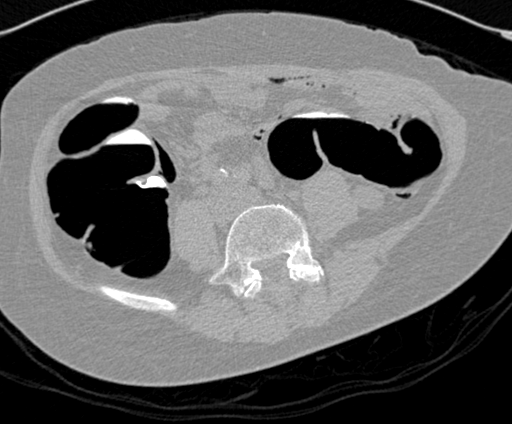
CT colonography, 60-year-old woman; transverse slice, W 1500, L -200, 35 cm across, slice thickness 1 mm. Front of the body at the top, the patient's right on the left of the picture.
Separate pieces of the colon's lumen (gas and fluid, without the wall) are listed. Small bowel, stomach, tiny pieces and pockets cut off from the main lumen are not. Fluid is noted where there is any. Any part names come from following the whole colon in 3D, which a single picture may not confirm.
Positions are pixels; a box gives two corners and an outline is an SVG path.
The fluid lies against the anterior wall of the bowel, so the patient is prone (lying on the front).
Level: at the top of the iliac crests. Colon lumen: 3 pieces.
1. Loop of colon, on the patient's right: x1=47 y1=129 x2=169 y2=277; 4.9 cm wide; 5% of it is fluid, tagged (630 HU), up to 12 mm deep, fluid at x1=107 y1=129 x2=150 y2=146 and x1=136 y1=176 x2=165 y2=188.
2. Loop of colon, on the patient's right: outline M112 98L134 101L137 114L132 122L110 132L87 149L72 153L63 152L59 140L70 121L85 109L102 105L104 100Z; 2.4 cm wide; 5% of it is fluid, tagged (520 HU), up to 5 mm deep, fluid at x1=103 y1=98 x2=134 y2=105.
3. Loop of colon, on the patient's left: x1=268 y1=113 x2=441 y2=186; 3.5 cm wide; a little fluid, contrast-tagged, about 590 HU, up to 5 mm deep, fluid at x1=295 y1=113 x2=348 y2=119.